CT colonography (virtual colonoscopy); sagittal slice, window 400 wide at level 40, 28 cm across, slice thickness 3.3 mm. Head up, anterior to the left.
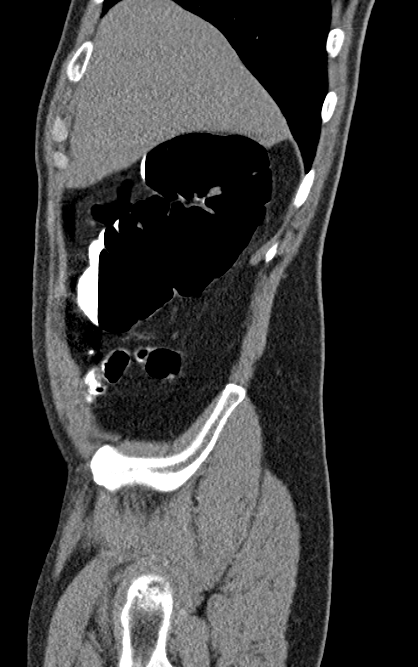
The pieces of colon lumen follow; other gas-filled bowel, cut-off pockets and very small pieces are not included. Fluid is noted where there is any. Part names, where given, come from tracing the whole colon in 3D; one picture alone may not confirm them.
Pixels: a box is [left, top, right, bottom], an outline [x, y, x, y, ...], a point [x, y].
Patient prone (face down): fluid settles along the front wall.
The plane lies 10 cm right of the midline. Colon lumen: 2 pieces.
1. Right colic (hepatic) flexure running into the ascending colon: outline [189, 135, 242, 137, 255, 143, 253, 153, 263, 149, 266, 167, 249, 174, 251, 179, 269, 175, 261, 218, 227, 268, 198, 291, 181, 293, 172, 285, 169, 298, 145, 316, 135, 311, 127, 328, 102, 327, 86, 314, 78, 292, 91, 265, 90, 245, 102, 231, 111, 227, 118, 236, 121, 219, 129, 215, 143, 232, 133, 208, 153, 197, 167, 204, 166, 217, 177, 204, 218, 216, 206, 200, 223, 196, 225, 185, 209, 185, 202, 195, 193, 190, 184, 196, 176, 189, 167, 197, 146, 178, 149, 154, 164, 145, 164, 159, 174, 139]; 5.2 cm wide; about 5% fluid, contrast-tagged, about 960 HU, up to 18 mm deep, fluid at [78, 232, 105, 323].
2. Transverse colon: [95, 199, 128, 220]; 0.8 cm wide.